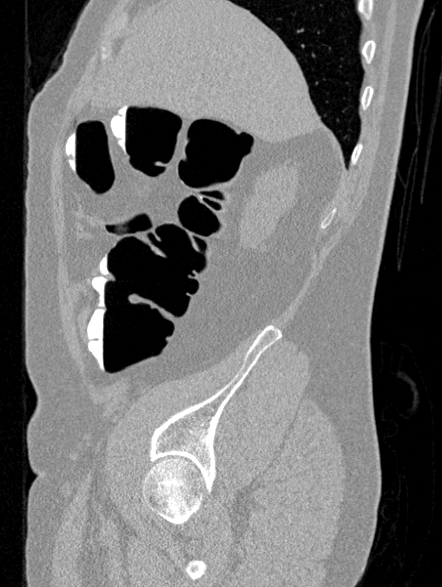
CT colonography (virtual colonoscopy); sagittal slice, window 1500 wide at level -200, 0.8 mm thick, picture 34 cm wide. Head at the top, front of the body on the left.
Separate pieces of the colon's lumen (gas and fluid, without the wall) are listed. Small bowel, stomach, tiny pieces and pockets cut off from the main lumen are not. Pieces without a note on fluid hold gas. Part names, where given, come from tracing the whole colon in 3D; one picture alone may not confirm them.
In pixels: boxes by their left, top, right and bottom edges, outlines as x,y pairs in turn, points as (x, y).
Position: prone (face down), as the fluid layers on the front side.
The plane lies 10 cm right of the midline. 7 separate pieces of colon lumen.
| Part | Place | Width | Content |
| --- | --- | --- | --- |
| transverse colon | (l=65, t=121, r=113, b=193) | 3.2 cm | about 15% fluid, tagged bright, near 790 HU, up to 9 mm deep, fluid at (l=65, t=133, r=76, b=169) |
| cecum near the ascending colon | outline (164,224,184,230,191,247,203,253,203,267,198,271,193,268,194,275,186,276,197,282,197,288,193,293,185,292,189,298,180,316,150,298,130,293,127,300,131,304,147,304,156,309,172,323,172,332,165,336,166,343,158,353,116,371,102,369,88,348,87,327,99,302,99,293,91,281,116,280,113,274,101,273,100,263,125,238,133,237,155,255,166,258,148,236,151,234,161,242,156,229) | 5.0 cm | 10% of it is fluid, tagged bright, near 1040 HU, up to 16 mm deep, fluid at (l=100, t=257, r=112, b=274) and (l=87, t=280, r=107, b=369) |
| hepatic flexure | (l=111, t=106, r=181, b=175) | 4.2 cm | 15% of it is fluid, tagged bright, near 890 HU, up to 14 mm deep, fluid at (l=111, t=106, r=128, b=151) |
| ascending colon | outline (191,196,216,217,219,225,214,232,206,236,198,234,191,231,181,222,178,213,180,205) | 2.2 cm | gas |
| ascending colon | (l=179, t=120, r=252, b=186) | 4.3 cm | gas |
| ascending colon | (l=194, t=237, r=205, b=250) | 0.5 cm | gas |
| ascending colon | (l=201, t=192, r=222, b=198) | 0.5 cm | gas |